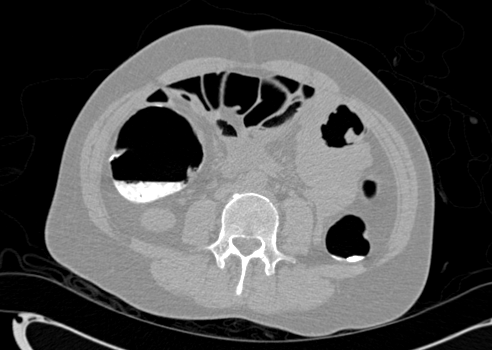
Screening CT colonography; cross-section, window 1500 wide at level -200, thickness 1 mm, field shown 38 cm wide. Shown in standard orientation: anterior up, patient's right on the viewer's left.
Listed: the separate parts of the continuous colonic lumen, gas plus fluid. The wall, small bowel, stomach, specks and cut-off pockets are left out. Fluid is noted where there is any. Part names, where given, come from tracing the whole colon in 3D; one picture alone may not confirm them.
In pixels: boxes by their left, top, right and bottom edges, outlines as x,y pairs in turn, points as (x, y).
Position: supine, as the fluid layers on the posterior side.
The slice lies about 3 cm above the iliac crests. The open lumen of the colon shows in 3 places.
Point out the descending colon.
On the patient's left, (l=326, t=215, r=368, b=261), 2.8 cm wide, 5% of it is fluid, tagged (1160 HU), up to 5 mm deep, fluid at (l=342, t=255, r=362, b=261); on the patient's left, (l=364, t=181, r=374, b=196), 0.9 cm wide.
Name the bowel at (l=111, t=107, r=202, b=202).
Ascending colon, 5.3 cm wide, 20% of it is fluid, contrast-tagged, about 630 HU, up to 19 mm deep, fluid at (l=115, t=179, r=182, b=202).